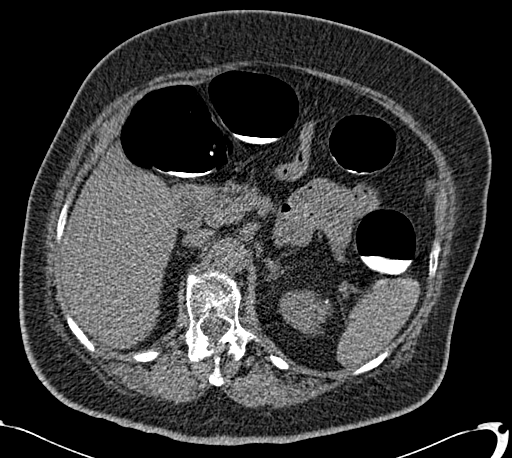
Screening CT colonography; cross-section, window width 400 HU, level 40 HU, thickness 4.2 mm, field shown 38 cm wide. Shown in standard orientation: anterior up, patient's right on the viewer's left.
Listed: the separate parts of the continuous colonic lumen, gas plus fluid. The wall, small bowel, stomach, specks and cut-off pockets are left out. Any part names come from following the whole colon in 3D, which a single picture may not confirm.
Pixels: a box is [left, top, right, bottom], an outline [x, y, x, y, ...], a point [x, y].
Position: supine, as the fluid layers on the posterior side.
The slice lies about 10 cm above the iliac crests. Colon lumen: 4 pieces.
Colonic loop, on the patient's right, at [122, 87, 224, 176]: 4.5 cm wide, a little fluid, tagged (980 HU), up to 5 mm deep, fluid at [167, 170, 201, 176]. Colonic loop, on the patient's left, at [210, 72, 296, 142]: 4.9 cm wide, 5% of it is fluid, contrast-tagged, about 940 HU, up to 7 mm deep, fluid at [235, 133, 275, 142]. Colonic loop, on the patient's left, at [331, 117, 394, 171]: 3.9 cm wide, gas-filled, no fluid. Colonic loop, on the patient's left, at [358, 211, 413, 273]: 4.1 cm wide, about 25% fluid, tagged (910 HU), up to 15 mm deep, fluid at [362, 254, 410, 273].